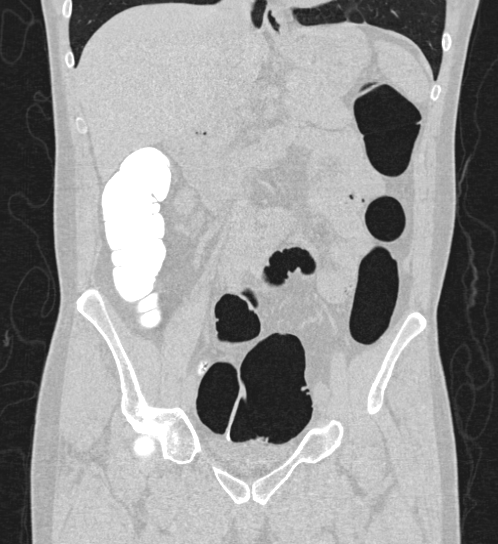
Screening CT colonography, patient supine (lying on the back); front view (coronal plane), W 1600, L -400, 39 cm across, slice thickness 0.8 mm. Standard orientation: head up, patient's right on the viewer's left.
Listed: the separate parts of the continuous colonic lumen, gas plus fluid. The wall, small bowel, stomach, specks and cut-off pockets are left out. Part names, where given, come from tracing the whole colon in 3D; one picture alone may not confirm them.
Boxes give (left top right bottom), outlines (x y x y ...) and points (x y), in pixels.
Colon lumen: 8 pieces.
1. Loop of colon, on the patient's right: (103 148 170 327); 4.4 cm wide; fluid-filled, almost no gas, contrast-tagged, about 840 HU.
2. Loop of colon, on the patient's right: (197 363 238 433); 3.0 cm wide; gas, with bright residue at its wall.
3. Loop of colon, near the midline: (215 294 259 341); 2.8 cm wide; gas-filled, no fluid.
4. Loop of colon, near the midline: (230 333 311 443); 4.8 cm wide; filled with gas.
5. Loop of colon, on the patient's left: outline (292 248 299 248 308 253 314 262 312 272 304 273 297 265 292 272 289 269 286 271 287 277 284 278 281 283 271 283 267 280 264 270 266 266 268 267 270 265 270 258 277 251 282 253 285 249 289 250); 1.6 cm wide; no fluid.
6. Loop of colon, on the patient's left: (350 247 397 343); 3.2 cm wide; no fluid.
7. Loop of colon, on the patient's left: (354 85 420 175); 4.3 cm wide; no fluid.
8. Loop of colon, on the patient's left: (365 197 404 241); 3.0 cm wide; gas only.